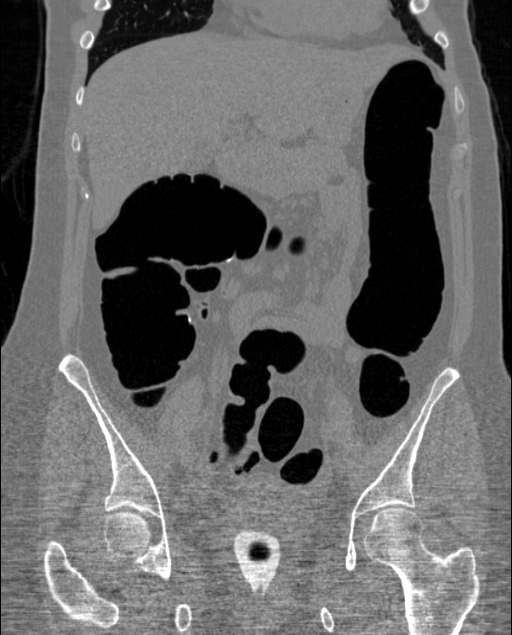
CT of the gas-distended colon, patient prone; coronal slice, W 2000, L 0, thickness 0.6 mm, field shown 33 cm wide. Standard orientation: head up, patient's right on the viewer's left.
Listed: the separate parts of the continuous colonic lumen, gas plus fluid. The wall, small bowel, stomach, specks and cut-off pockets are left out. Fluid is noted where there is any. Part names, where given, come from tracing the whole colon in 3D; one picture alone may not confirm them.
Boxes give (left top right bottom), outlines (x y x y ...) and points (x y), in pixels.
9 separate pieces of colon lumen.
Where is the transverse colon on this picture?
Stretch from the transverse colon to the ascending colon, on the patient's right, outline (179 174 189 176 191 184 196 175 210 176 219 182 220 189 227 186 238 191 262 213 265 228 257 251 246 258 238 257 234 251 218 262 185 264 177 258 148 256 147 260 166 264 179 275 179 284 187 292 189 302 176 308 174 315 186 316 194 330 194 341 186 357 177 361 179 366 171 378 126 387 106 338 102 282 133 274 139 268 124 265 103 270 97 259 96 239 116 220 133 192 149 181 157 184 161 178 168 176 172 180), 5.2 cm wide; near the midline, (267 229 280 247), 0.8 cm wide; splenic flexure running into the transverse colon, on the patient's left, (347 60 443 355), 5.1 cm wide.
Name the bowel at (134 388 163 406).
Ascending colon, 0.9 cm wide.
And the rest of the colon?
Sigmoid colon near the rectum, near the midline, outline (267 329 296 335 303 345 303 354 299 362 283 373 273 364 265 367 269 372 268 396 254 409 253 422 244 433 242 445 236 452 230 452 233 450 225 440 224 432 226 408 229 404 239 407 246 402 231 389 232 371 235 365 247 363 240 353 243 340 254 330), 2.3 cm wide.
Rectum, near the midline, (233 530 280 582), 2.8 cm wide, fluid-filled, almost no gas, contrast-tagged, about 700 HU.
Sigmoid colon, near the midline, (259 397 302 461), 2.6 cm wide.
Sigmoid colon, on the patient's left, (281 449 321 482), 1.8 cm wide.
Junction of the sigmoid and descending colon, on the patient's left, (360 354 408 416), 2.8 cm wide.